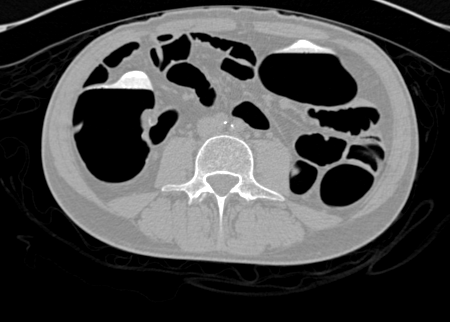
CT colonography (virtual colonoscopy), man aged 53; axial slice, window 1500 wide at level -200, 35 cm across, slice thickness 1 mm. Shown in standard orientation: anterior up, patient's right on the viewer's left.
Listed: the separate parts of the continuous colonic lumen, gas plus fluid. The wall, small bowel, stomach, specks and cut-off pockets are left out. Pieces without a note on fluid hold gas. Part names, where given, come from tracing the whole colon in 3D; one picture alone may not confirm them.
Boxes give (left top right bottom), outlines (x y x y ...) and points (x y), in pixels.
The fluid lies against the front wall of the bowel, so the patient is prone (face down).
The slice lies about 2 cm above the iliac crests. 3 separate pieces of colon lumen.
| Part | Side | Place | Width | Content |
| --- | --- | --- | --- | --- |
| cecum near the ascending colon | on the patient's right | (73 71 153 181) | 4.9 cm | 10% of it is fluid, tagged bright, near 490 HU, up to 16 mm deep, fluid at (101 71 151 90) |
| transverse colon | on the patient's left | (259 39 356 105) | 4.6 cm | about 10% fluid, tagged bright, near 450 HU, up to 12 mm deep, fluid at (274 39 334 53) |
| descending colon | on the patient's left | (321 165 372 205) | 3.0 cm | gas |